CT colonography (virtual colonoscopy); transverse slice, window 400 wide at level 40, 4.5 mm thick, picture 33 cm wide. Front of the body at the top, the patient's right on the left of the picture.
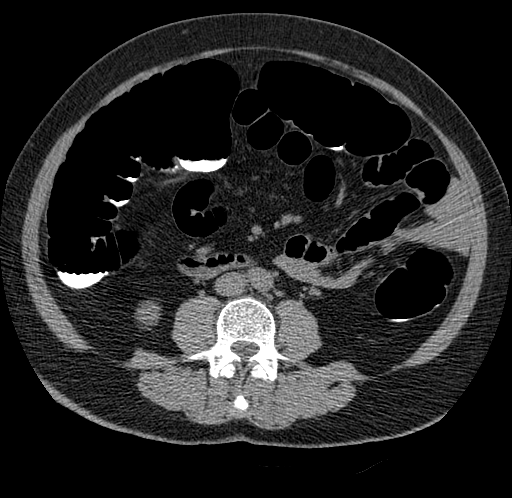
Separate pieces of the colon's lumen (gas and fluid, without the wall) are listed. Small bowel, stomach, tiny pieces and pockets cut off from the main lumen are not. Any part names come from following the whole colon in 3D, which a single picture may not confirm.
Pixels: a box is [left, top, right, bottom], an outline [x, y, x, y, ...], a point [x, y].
Position: supine, as the fluid layers on the posterior side.
Height: about 4 cm above the top of the iliac crests. The open lumen of the colon shows in 4 places.
1. Colonic loop, on the patient's right: outline [202, 60, 222, 64, 236, 80, 227, 113, 227, 153, 193, 159, 167, 149, 162, 153, 167, 160, 158, 166, 130, 153, 137, 174, 114, 174, 130, 184, 128, 197, 103, 192, 99, 202, 115, 212, 96, 214, 109, 227, 88, 235, 92, 254, 100, 240, 108, 253, 112, 236, 118, 262, 88, 285, 68, 284, 60, 273, 70, 264, 50, 258, 54, 238, 48, 213, 56, 178, 76, 139, 95, 115, 131, 96, 134, 88, 155, 76, 163, 81, 174, 68, 188, 75, 187, 66]; 5.2 cm wide; under 5% fluid, tagged (1140 HU), up to 12 mm deep, fluid at [60, 270, 107, 287].
2. Colonic loop, on the patient's right: [117, 235, 129, 260]; 0.6 cm wide; no fluid.
3. Colonic loop, on the patient's left: outline [283, 64, 320, 69, 346, 80, 351, 88, 358, 84, 375, 92, 403, 113, 408, 123, 407, 136, 389, 150, 367, 153, 348, 149, 346, 139, 339, 145, 323, 143, 296, 124, 293, 117, 276, 111, 262, 90, 260, 79, 265, 68]; 4.0 cm wide; no fluid.
4. Colonic loop, on the patient's left: [377, 251, 447, 321]; 2.9 cm wide; a trace of fluid.
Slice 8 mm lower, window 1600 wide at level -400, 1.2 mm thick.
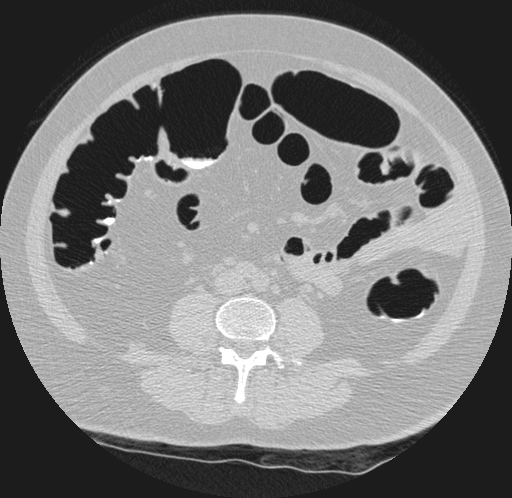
3 separate pieces of colon lumen.
1. Colonic loop, on the patient's right: outline [208, 60, 225, 61, 240, 78, 225, 147, 215, 158, 179, 157, 160, 125, 156, 153, 129, 155, 130, 173, 114, 174, 124, 181, 124, 194, 103, 195, 100, 204, 115, 215, 95, 219, 107, 229, 90, 240, 93, 259, 74, 267, 60, 264, 54, 248, 68, 245, 53, 241, 50, 217, 66, 218, 71, 211, 57, 208, 53, 197, 75, 149, 94, 140, 94, 122, 121, 101, 138, 110, 134, 94, 145, 86, 156, 91, 160, 107, 162, 78]; 4.5 cm wide; gas, with bright residue at its wall.
2. Colonic loop, on the patient's left: outline [302, 71, 320, 73, 386, 104, 398, 120, 393, 139, 382, 146, 366, 146, 326, 136, 299, 120, 274, 100, 272, 87, 278, 77, 289, 72, 295, 76]; 3.6 cm wide; filled with gas.
3. Colonic loop, on the patient's left: outline [411, 269, 432, 281, 436, 287, 437, 290, 432, 293, 433, 300, 428, 307, 423, 306, 418, 313, 406, 316, 403, 321, 397, 322, 392, 321, 379, 305, 377, 307, 379, 313, 373, 312, 368, 305, 368, 297, 374, 285, 383, 278, 388, 278, 393, 285, 399, 285, 401, 283, 399, 274]; 2.2 cm wide; under 5% fluid, tagged bright, near 330 HU, up to 4 mm deep, fluid at [390, 317, 403, 322].
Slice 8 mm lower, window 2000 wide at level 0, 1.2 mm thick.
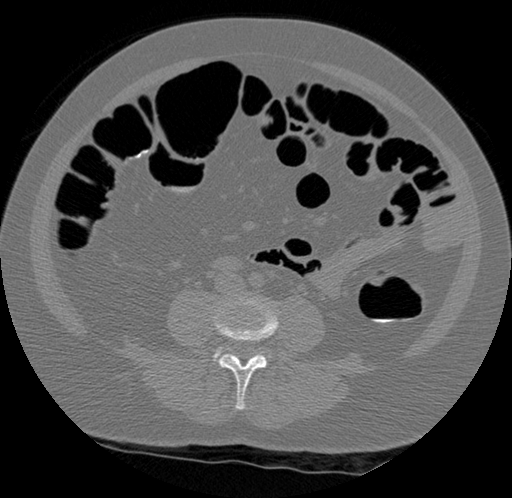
7 separate pieces of colon lumen.
1. Colonic loop, on the patient's right: outline [84, 146, 97, 150, 101, 161, 113, 170, 111, 188, 102, 185, 106, 191, 106, 200, 102, 201, 99, 207, 104, 211, 92, 221, 84, 214, 65, 213, 56, 205, 66, 174, 90, 185, 96, 184, 71, 165]; 2.3 cm wide; filled with gas.
2. Colonic loop, on the patient's right: [59, 220, 87, 248]; 1.6 cm wide; filled with gas.
3. Colonic loop, on the patient's right: [93, 105, 151, 158]; 2.7 cm wide; gas, with bright residue at its wall.
4. Colonic loop, on the patient's right: [139, 96, 152, 121]; 0.6 cm wide; no fluid.
5. Colonic loop, on the patient's right: [156, 62, 241, 157]; 4.6 cm wide; gas only.
6. Colonic loop, on the patient's left: outline [314, 85, 320, 85, 323, 90, 328, 89, 336, 95, 339, 91, 349, 93, 367, 102, 386, 121, 385, 133, 381, 136, 373, 135, 370, 128, 364, 134, 352, 135, 334, 129, 328, 118, 325, 122, 320, 121, 308, 106, 308, 96]; 2.5 cm wide; filled with gas.
7. Colonic loop, on the patient's left: [359, 277, 420, 322]; 2.6 cm wide; about 5% fluid, tagged (620 HU), up to 4 mm deep, fluid at [373, 317, 395, 322].